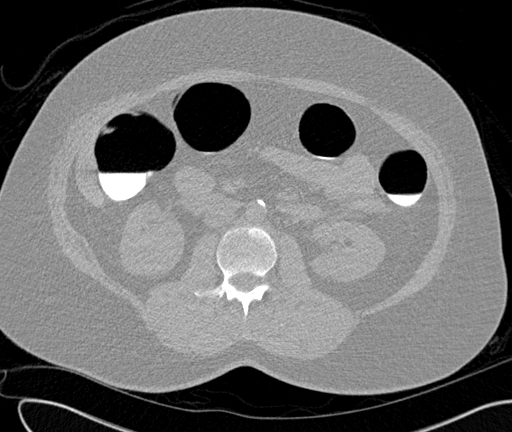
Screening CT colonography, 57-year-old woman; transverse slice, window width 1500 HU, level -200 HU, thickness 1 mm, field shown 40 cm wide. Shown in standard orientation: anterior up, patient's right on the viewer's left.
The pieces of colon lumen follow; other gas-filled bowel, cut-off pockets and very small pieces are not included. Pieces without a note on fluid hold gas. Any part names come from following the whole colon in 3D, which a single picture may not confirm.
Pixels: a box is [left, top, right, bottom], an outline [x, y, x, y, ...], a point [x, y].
Position: supine (lying on the back), as the fluid layers on the back side.
Level: about 8 cm above the top of the iliac crests. 4 separate pieces of colon lumen.
Ascending colon, on the patient's right, at [95, 114, 175, 199]: 4.4 cm wide, fluid fills about 25%, tagged bright, near 1100 HU, up to 23 mm deep, fluid at [99, 170, 152, 199]. Transverse colon, on the patient's right, at [174, 83, 250, 150]: 5.3 cm wide. Transverse colon, on the patient's left, at [299, 104, 354, 159]: 4.0 cm wide. Descending colon, on the patient's left, at [379, 150, 426, 205]: 3.6 cm wide, 15% of it is fluid, contrast-tagged, about 890 HU, up to 11 mm deep, fluid at [388, 192, 420, 205].